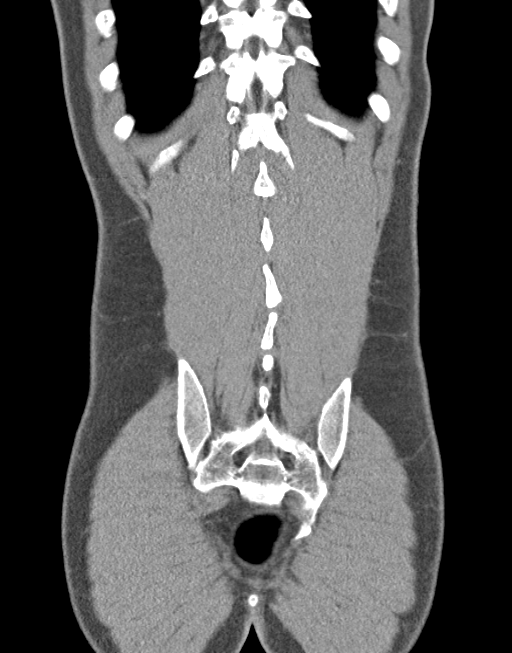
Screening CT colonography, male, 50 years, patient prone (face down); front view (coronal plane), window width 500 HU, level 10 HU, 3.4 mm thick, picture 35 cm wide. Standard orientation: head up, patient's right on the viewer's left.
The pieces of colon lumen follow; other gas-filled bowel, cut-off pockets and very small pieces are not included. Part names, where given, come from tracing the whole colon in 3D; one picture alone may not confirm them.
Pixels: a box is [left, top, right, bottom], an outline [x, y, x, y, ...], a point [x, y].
One piece of colon lumen.
1. Rectum, near the midline: [241, 522, 270, 556]; 1.7 cm wide; gas-filled, no fluid.